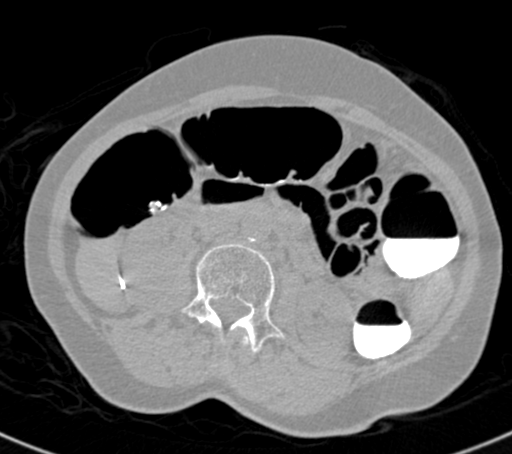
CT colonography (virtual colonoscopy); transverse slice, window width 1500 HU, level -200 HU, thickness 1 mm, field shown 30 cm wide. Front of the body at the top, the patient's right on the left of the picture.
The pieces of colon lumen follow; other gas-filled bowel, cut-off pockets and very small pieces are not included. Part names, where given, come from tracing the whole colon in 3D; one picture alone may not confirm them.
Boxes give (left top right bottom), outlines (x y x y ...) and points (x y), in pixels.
The fluid lies against the posterior wall of the bowel, so the patient is supine.
The slice lies about 9 cm above the top of the iliac crests. The open lumen of the colon shows in 4 places.
| Part | Side | Place | Width | Content |
| --- | --- | --- | --- | --- |
| right colic (hepatic) flexure | on the patient's right | outline (151 130 174 141 188 164 190 187 179 197 173 191 170 202 150 200 150 215 129 227 121 224 105 236 92 235 71 209 78 185 114 144) | 4.0 cm | gas, with bright residue at its wall |
| transverse colon | near the midline | (182 107 341 182) | 4.2 cm | gas-filled; some tagged residue lies along the wall |
| descending colon | on the patient's left | (355 301 403 357) | 2.8 cm | 65% of it is fluid, tagged bright, near 1170 HU, up to 22 mm deep, fluid at (355 321 403 357) |
| transverse colon | on the patient's left | (382 175 457 277) | 4.1 cm | about 40% fluid, tagged bright, near 1240 HU, up to 25 mm deep, fluid at (387 235 457 277) |
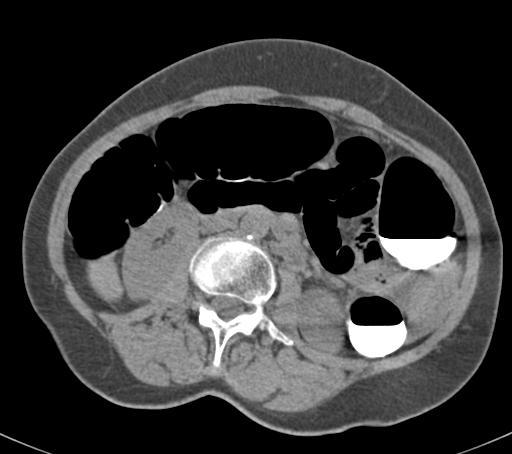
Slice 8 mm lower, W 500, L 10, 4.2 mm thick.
The open lumen of the colon shows in 4 places.
| Part | Side | Place | Width | Content |
| --- | --- | --- | --- | --- |
| right colic (hepatic) flexure | on the patient's right | outline (136 137 148 142 168 174 171 195 165 198 157 189 154 193 158 205 142 222 133 224 131 217 125 216 123 240 88 255 80 245 95 248 83 235 74 235 70 227 76 191 96 162 115 148 126 154 122 144) | 3.6 cm | no fluid |
| transverse colon | across the midline | (159 106 330 178) | 4.1 cm | gas-filled, no fluid |
| descending colon | on the patient's left | (353 298 402 356) | 2.9 cm | about 60% fluid, contrast-tagged, about 1090 HU, up to 21 mm deep, fluid at (353 321 402 356) |
| transverse colon | on the patient's left | (380 159 452 267) | 4.0 cm | fluid fills about 25%, contrast-tagged, about 1060 HU, up to 19 mm deep, fluid at (381 235 446 267) |
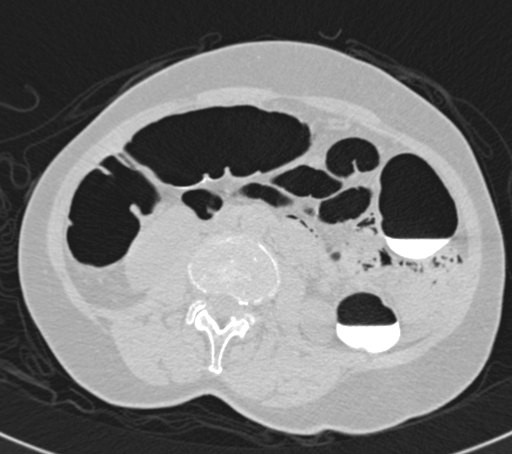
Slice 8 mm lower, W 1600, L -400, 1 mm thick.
4 separate pieces of colon lumen.
| Part | Side | Place | Width | Content |
| --- | --- | --- | --- | --- |
| right colic (hepatic) flexure running into the ascending colon | on the patient's right | outline (110 156 140 174 156 197 148 213 143 213 135 202 128 206 138 221 135 235 118 259 95 265 74 256 67 238 73 225 69 215 75 193 89 173 98 170 107 176 112 174 102 164) | 3.6 cm | gas only |
| transverse colon | across the midline | (125 106 309 185) | 4.0 cm | no fluid |
| descending colon | on the patient's left | (338 294 397 352) | 2.9 cm | 50% of it is fluid, contrast-tagged, about 1060 HU, up to 19 mm deep, fluid at (338 321 397 352) |
| transverse colon | on the patient's left | (379 154 456 258) | 4.2 cm | 15% of it is fluid, contrast-tagged, about 1060 HU, up to 13 mm deep, fluid at (387 236 448 258) |